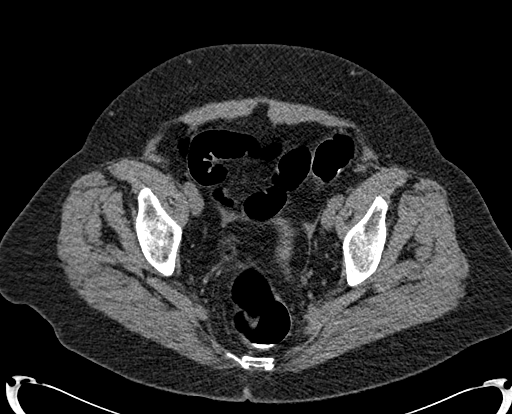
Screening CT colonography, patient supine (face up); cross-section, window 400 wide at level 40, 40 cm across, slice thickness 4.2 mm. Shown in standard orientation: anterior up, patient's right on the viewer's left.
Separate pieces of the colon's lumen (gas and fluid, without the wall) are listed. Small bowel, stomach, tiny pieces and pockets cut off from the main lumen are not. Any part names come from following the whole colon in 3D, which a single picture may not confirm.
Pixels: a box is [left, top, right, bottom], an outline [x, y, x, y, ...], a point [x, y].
The slice lies about 11 cm below the top of the iliac crests. The open lumen of the colon shows in 3 places.
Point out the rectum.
Near the midline, [236, 275, 269, 310], 2.2 cm wide, no fluid; rectum near the sigmoid colon, near the midline, [254, 304, 288, 342], 2.2 cm wide, gas, with bright residue at its wall.
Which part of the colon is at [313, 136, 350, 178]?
Sigmoid colon, 2.2 cm wide, filled with gas.